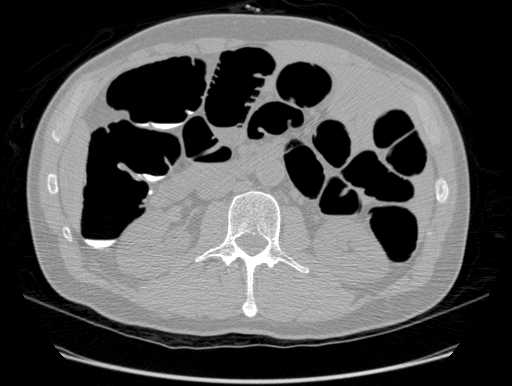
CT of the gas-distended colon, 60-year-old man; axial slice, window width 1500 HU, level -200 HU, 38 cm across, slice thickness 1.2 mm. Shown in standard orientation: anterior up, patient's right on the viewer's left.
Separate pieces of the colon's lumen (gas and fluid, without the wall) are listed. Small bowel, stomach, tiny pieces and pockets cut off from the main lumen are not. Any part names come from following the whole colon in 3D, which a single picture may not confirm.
Positions are pixels; a box gives two corners and an outline is an SVG path.
Patient supine (lying on the back): fluid settles along the back wall.
The slice lies about 8 cm above the top of the iliac crests. The open lumen of the colon shows in 3 places.
Ascending colon, on the patient's right, at outline M122 120L139 129L172 135L179 144V155L172 164L165 155L162 157L168 168L156 180L141 176L122 161L116 163L133 180L147 185L146 194L137 205L144 210L112 243L95 247L85 241L81 224L91 135L99 128L109 133L108 126Z: 4.0 cm wide, fluid fills about 5%, tagged (830 HU), up to 8 mm deep, fluid at x1=140 y1=173 x2=163 y2=180 and x1=84 y1=237 x2=114 y2=247. Transverse colon near the hepatic flexure, on the patient's right, at x1=107 y1=56 x2=205 y2=128: 4.6 cm wide, a little fluid, contrast-tagged, about 830 HU, up to 6 mm deep, fluid at x1=142 y1=121 x2=178 y2=128. Descending colon, on the patient's left, at x1=370 y1=206 x2=416 y2=261: 3.0 cm wide, gas-filled, no fluid.